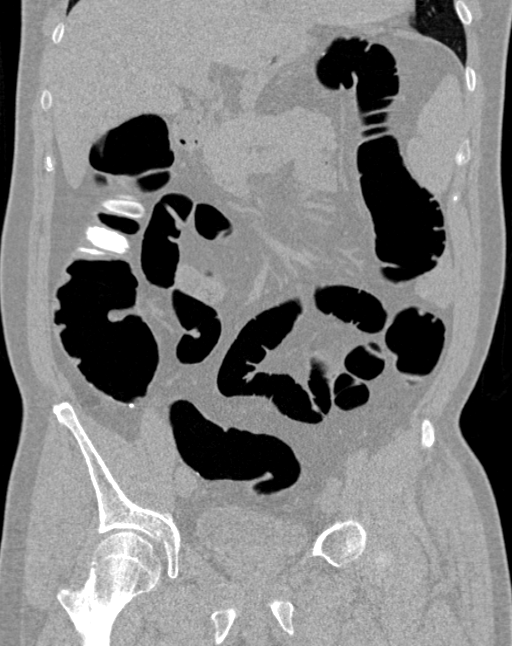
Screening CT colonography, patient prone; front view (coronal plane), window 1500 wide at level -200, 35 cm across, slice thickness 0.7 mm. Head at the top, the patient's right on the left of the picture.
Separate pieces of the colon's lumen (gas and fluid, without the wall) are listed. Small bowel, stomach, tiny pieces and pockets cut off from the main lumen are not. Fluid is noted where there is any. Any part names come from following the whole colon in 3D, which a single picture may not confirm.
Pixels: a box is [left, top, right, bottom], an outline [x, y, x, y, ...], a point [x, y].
Colon lumen: 11 pieces.
Cecum near the ascending colon, on the patient's right, at [55, 260, 157, 402]: 4.9 cm wide. Ascending colon near the cecum, on the patient's right, at outline [89, 226, 106, 227, 108, 233, 125, 239, 127, 243, 125, 251, 121, 254, 116, 254, 116, 256, 112, 256, 111, 258, 79, 258, 78, 256, 75, 256, 75, 254, 81, 252, 80, 248, 95, 249, 99, 252, 104, 251, 103, 248, 93, 244, 87, 238, 86, 232]: 1.4 cm wide, fluid-filled, almost no gas, contrast-tagged, about 770 HU. Hepatic flexure, on the patient's right, at [90, 115, 173, 175]: 3.6 cm wide. Ascending colon, on the patient's right, at outline [99, 214, 113, 215, 114, 217, 118, 218, 126, 218, 133, 220, 138, 225, 138, 228, 133, 233, 123, 232, 118, 228, 103, 223, 99, 217]: 1.0 cm wide. Ascending colon near the hepatic flexure, on the patient's right, at [104, 199, 141, 217]: 1.1 cm wide, fluid-filled, almost no gas, contrast-tagged, about 440 HU. Hepatic flexure, on the patient's right, at [138, 172, 168, 190]: 1.0 cm wide. Sigmoid colon near the rectum, near the midline, at outline [179, 400, 190, 403, 223, 432, 234, 428, 283, 442, 298, 463, 296, 479, 276, 491, 261, 492, 256, 486, 274, 478, 269, 471, 250, 479, 205, 478, 187, 464, 178, 450, 170, 412]: 3.3 cm wide. Descending colon running into the left colic (splenic) flexure, on the patient's left, at outline [338, 39, 365, 41, 365, 53, 373, 44, 379, 44, 391, 55, 395, 69, 392, 74, 397, 76, 397, 91, 381, 98, 385, 101, 390, 99, 386, 105, 361, 110, 357, 95, 359, 78, 355, 70, 350, 71, 352, 83, 347, 88, 342, 82, 333, 88, 320, 80, 318, 63]: 2.5 cm wide. Descending colon, on the patient's left, at outline [384, 136, 395, 139, 401, 164, 415, 183, 432, 195, 428, 200, 437, 202, 435, 208, 442, 217, 442, 225, 431, 228, 444, 232, 441, 253, 430, 256, 435, 265, 409, 279, 393, 280, 384, 274, 384, 268, 400, 266, 379, 258, 375, 224, 362, 192, 359, 146]: 4.1 cm wide. Descending colon near the left colic (splenic) flexure, on the patient's left, at [365, 112, 385, 123]: 0.5 cm wide. Descending colon, on the patient's left, at [386, 308, 444, 373]: 3.3 cm wide.